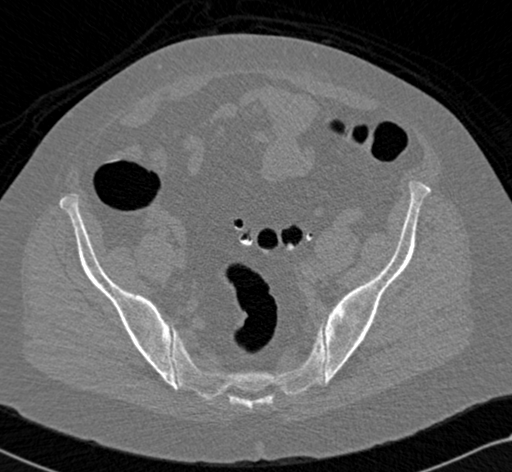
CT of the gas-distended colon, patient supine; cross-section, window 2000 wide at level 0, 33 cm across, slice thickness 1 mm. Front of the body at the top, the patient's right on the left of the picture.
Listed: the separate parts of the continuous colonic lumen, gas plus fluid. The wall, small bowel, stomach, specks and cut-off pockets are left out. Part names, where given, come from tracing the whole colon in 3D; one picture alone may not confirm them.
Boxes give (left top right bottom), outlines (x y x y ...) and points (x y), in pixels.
The slice lies about 7 cm below the top of the iliac crests. Colon lumen: 6 pieces.
1. Cecum, on the patient's right: (94 161 159 209); 3.1 cm wide; gas-filled, no fluid.
2. Sigmoid colon near the rectum, near the midline: outline (238 264 240 268 243 266 243 269 249 269 257 274 266 284 267 293 272 297 276 307 275 325 270 338 255 350 247 349 236 338 237 332 249 316 242 308 237 288 227 273 230 267); 2.0 cm wide; gas-filled, no fluid.
3. Sigmoid colon, near the midline: (258 229 276 247); 1.1 cm wide; no fluid.
4. Sigmoid colon, on the patient's left: (282 226 301 243); 0.9 cm wide; gas only.
5. Sigmoid colon, on the patient's left: (353 126 366 141); 0.9 cm wide; filled with gas.
6. Sigmoid colon, on the patient's left: (372 122 406 160); 2.0 cm wide; gas only.
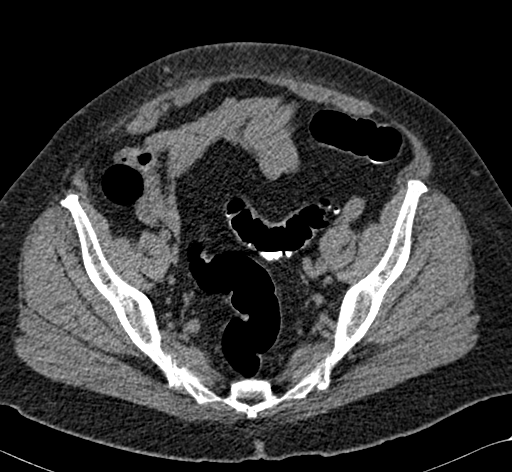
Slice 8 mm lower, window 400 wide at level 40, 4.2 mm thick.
Colon lumen: 5 pieces.
1. Cecum, on the patient's right: (104 168 140 200); 2.1 cm wide; gas only.
2. Sigmoid colon near the rectum, near the midline: outline (233 254 249 259 266 273 277 306 276 333 267 347 254 350 257 365 251 373 232 363 224 343 229 324 233 320 246 324 251 313 234 305 232 288 227 292 204 288 193 268 196 261 206 266 216 257); 2.5 cm wide; gas only.
3. Sigmoid colon, near the midline: outline (245 211 252 221 257 220 259 227 265 227 268 232 280 228 286 230 287 223 296 216 310 235 304 237 301 244 293 248 288 255 267 258 262 254 262 249 256 246 254 239 244 239 233 225 232 220); 1.7 cm wide; about 10% fluid, tagged (670 HU), up to 7 mm deep, fluid at (261 249 291 258).
4. Sigmoid colon, on the patient's left: (302 208 324 226); 0.8 cm wide; gas-filled, no fluid.
5. Sigmoid colon, on the patient's left: outline (321 112 338 113 354 123 359 120 369 121 375 130 390 129 398 137 397 147 387 158 375 159 368 152 358 153 323 140 313 130 314 118); 2.0 cm wide; filled with gas.
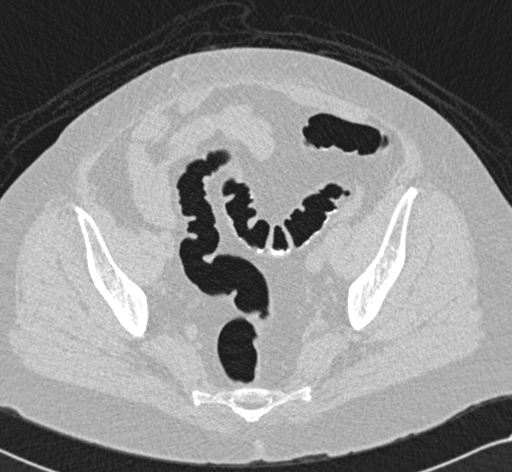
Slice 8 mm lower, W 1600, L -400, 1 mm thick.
Colon lumen: 6 pieces.
1. Sigmoid colon, on the patient's right: outline (216 152 225 153 225 161 200 180 218 240 213 251 204 253 201 259 211 264 217 256 228 255 251 264 266 287 266 314 262 316 258 309 245 311 237 306 236 288 229 293 213 294 202 290 187 275 180 255 181 243 185 239 196 240 198 235 188 230 189 222 197 217 183 213 178 182 190 164 206 161 209 154); 2.2 cm wide; gas-filled, no fluid.
2. Upper rectum or lowest sigmoid colon, near the midline: (218 319 255 381); 2.3 cm wide; gas only.
3. Sigmoid colon, near the midline: outline (228 181 243 184 248 189 248 198 251 200 246 207 253 209 255 213 247 218 247 229 252 229 259 220 264 221 268 225 268 231 260 251 258 250 260 249 259 246 250 244 243 236 238 234 234 220 227 211 226 204 236 195 234 192 224 194 224 186); 1.3 cm wide; gas only.
4. Sigmoid colon, near the midline: (271 226 287 254); 0.9 cm wide; about 25% fluid, tagged bright, near 560 HU, up to 5 mm deep, fluid at (271 248 287 254).
5. Sigmoid colon, on the patient's left: outline (330 184 336 185 342 191 337 197 330 196 327 199 335 207 330 210 324 210 325 218 320 227 299 245 296 245 285 225 285 220 290 221 291 215 296 209 304 212 306 209 303 204 304 200 312 195 319 194 321 190); 1.6 cm wide; gas, with bright residue at its wall.
6. Sigmoid colon, on the patient's left: outline (319 114 331 115 353 124 371 127 379 134 379 144 373 152 362 154 357 148 348 151 335 144 317 147 308 141 303 130 309 125 309 119); 2.1 cm wide; gas only.